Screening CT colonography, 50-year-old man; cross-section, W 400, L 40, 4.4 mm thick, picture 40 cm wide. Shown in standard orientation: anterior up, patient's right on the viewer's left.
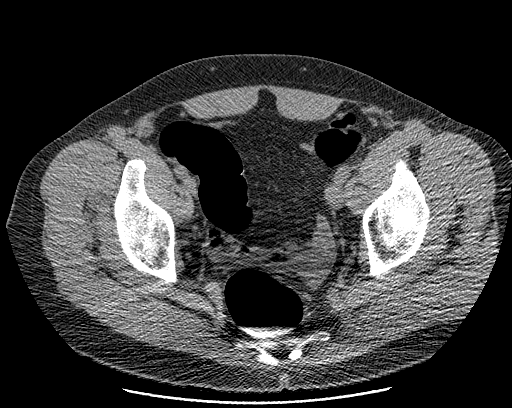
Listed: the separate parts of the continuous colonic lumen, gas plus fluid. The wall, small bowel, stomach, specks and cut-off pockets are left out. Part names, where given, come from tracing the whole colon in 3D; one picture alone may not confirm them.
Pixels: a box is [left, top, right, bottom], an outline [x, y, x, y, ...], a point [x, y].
Patient supine: fluid settles along the posterior wall.
Height: about 14 cm below the top of the iliac crests. The open lumen of the colon shows in 3 places.
1. Colonic loop, on the patient's right: outline [182, 123, 215, 131, 240, 160, 239, 175, 245, 182, 244, 205, 248, 215, 238, 228, 224, 227, 210, 218, 199, 195, 200, 175, 162, 146, 165, 132]; 3.5 cm wide; gas-filled, no fluid.
2. Colonic loop, near the midline: [226, 272, 300, 348]; 4.5 cm wide; 25% of it is fluid, about 180 HU, up to 20 mm deep, fluid at [237, 323, 295, 348].
3. Colonic loop, on the patient's left: [317, 131, 354, 161]; 2.2 cm wide; gas only.